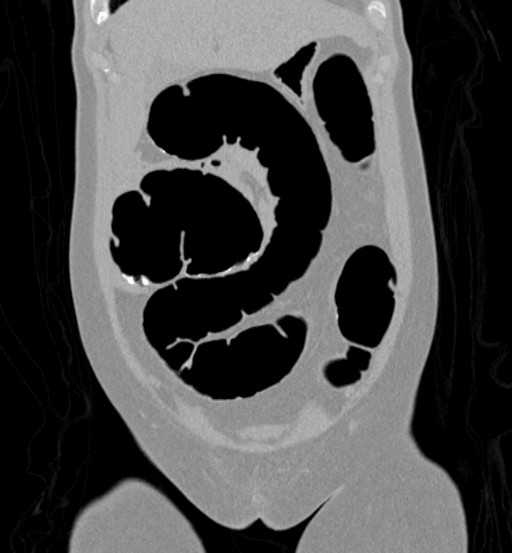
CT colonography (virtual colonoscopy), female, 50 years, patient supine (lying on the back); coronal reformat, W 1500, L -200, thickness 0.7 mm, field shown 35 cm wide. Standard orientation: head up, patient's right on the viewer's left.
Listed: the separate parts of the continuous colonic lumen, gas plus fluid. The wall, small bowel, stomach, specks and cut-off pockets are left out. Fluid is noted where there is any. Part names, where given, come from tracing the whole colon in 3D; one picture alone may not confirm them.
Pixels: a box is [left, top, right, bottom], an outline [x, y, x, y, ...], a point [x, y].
6 separate pieces of colon lumen.
| Part | Side | Place | Width | Content |
| --- | --- | --- | --- | --- |
| cecum near the ascending colon | on the patient's right | [111, 169, 262, 281] | 4.9 cm | gas, with bright residue at its wall |
| transverse colon running into the right colic (hepatic) flexure | across the midline | outline [212, 74, 267, 84, 293, 106, 317, 143, 330, 207, 303, 273, 279, 293, 270, 292, 272, 299, 258, 310, 248, 314, 241, 308, 239, 320, 225, 329, 207, 330, 197, 341, 176, 336, 166, 350, 181, 342, 193, 346, 176, 370, 146, 335, 148, 300, 168, 285, 177, 290, 182, 278, 248, 271, 278, 225, 275, 208, 281, 198, 271, 191, 258, 145, 250, 150, 240, 135, 228, 142, 223, 134, 222, 144, 207, 156, 185, 159, 150, 135, 151, 106, 160, 93, 178, 86, 189, 96, 191, 81] | 4.2 cm | gas |
| transverse colon | across the midline | outline [284, 316, 300, 319, 305, 335, 298, 357, 277, 382, 246, 397, 213, 398, 181, 378, 185, 368, 191, 369, 202, 343, 225, 340, 229, 346, 242, 331, 261, 325, 271, 325, 287, 339, 278, 323] | 4.0 cm | gas |
| splenic flexure running into the transverse colon | on the patient's left | [313, 55, 373, 160] | 3.5 cm | gas |
| sigmoid colon | on the patient's left | outline [351, 346, 365, 350, 369, 353, 366, 369, 359, 369, 359, 378, 353, 382, 334, 385, 327, 378, 327, 367, 332, 362, 339, 361, 340, 359, 347, 359, 347, 353] | 1.7 cm | gas |
| sigmoid colon | on the patient's left | [335, 245, 395, 346] | 3.8 cm | gas |